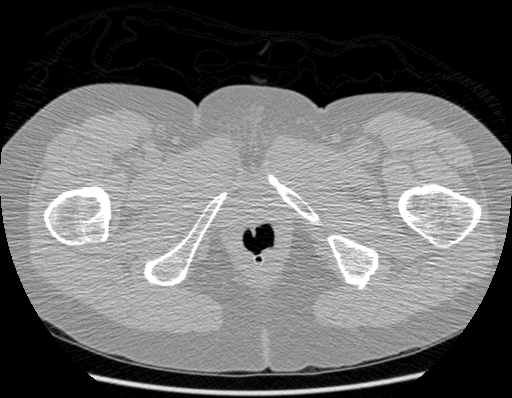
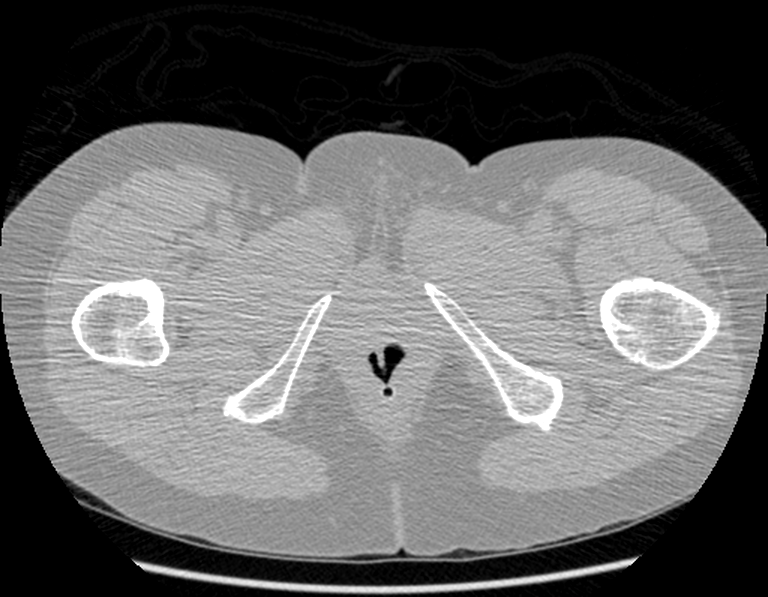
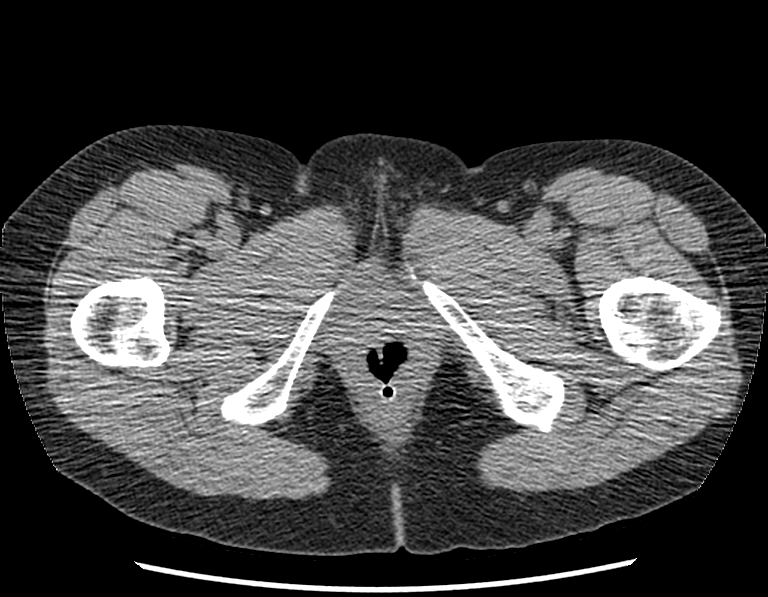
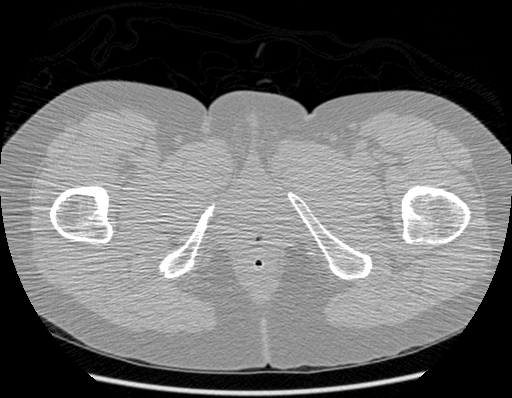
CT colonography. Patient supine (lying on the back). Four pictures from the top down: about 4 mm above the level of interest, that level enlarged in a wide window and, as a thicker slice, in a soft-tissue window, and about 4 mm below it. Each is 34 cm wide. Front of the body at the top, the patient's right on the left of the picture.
Level: about 18 cm below the top of the iliac crests.
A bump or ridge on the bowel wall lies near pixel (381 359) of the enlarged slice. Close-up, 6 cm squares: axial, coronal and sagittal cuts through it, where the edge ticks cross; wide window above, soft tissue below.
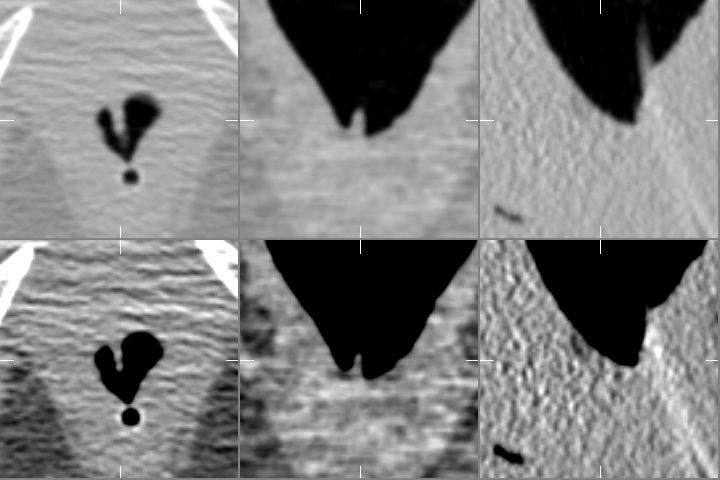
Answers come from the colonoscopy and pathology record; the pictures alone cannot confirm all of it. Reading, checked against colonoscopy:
No polyp was recorded on CT colonography or optical colonoscopy, so a look-alike is likely.